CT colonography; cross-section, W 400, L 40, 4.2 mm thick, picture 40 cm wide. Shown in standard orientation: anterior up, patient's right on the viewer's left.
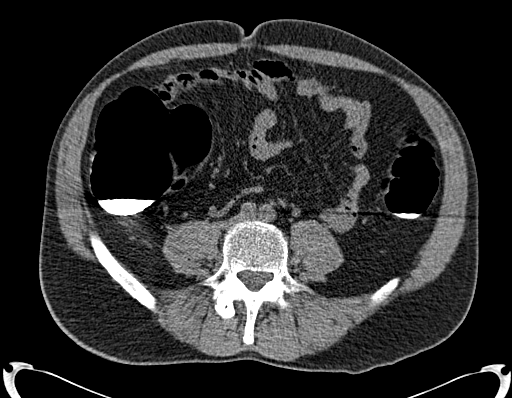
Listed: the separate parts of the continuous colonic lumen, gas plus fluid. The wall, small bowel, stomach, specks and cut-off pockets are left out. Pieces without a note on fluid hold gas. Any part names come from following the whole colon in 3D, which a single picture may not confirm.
Positions are pixels; a box gives two corners and an outline is an SVG path.
Patient supine (lying on the back): fluid settles along the posterior wall.
Level: about 1 cm below the iliac crests. 2 separate pieces of colon lumen.
1. Cecum near the ascending colon, on the patient's right: outline M134 88L156 97L168 114L187 105L200 110L209 123V142L202 157L186 162L170 143L165 155L168 177L164 189L141 210L119 215L107 211L100 203L102 197L94 193L93 166L104 148L97 144L96 132L103 110L111 103L117 102L128 110L137 106L122 99Z; 5.6 cm wide; fluid fills about 10%, tagged (1880 HU), up to 15 mm deep, fluid at x1=100 y1=197 x2=152 y2=215.
2. Descending colon near the sigmoid colon, on the patient's left: x1=387 y1=146 x2=437 y2=217; 3.0 cm wide; about 5% fluid, tagged (820 HU), up to 5 mm deep, fluid at x1=395 y1=212 x2=418 y2=217.